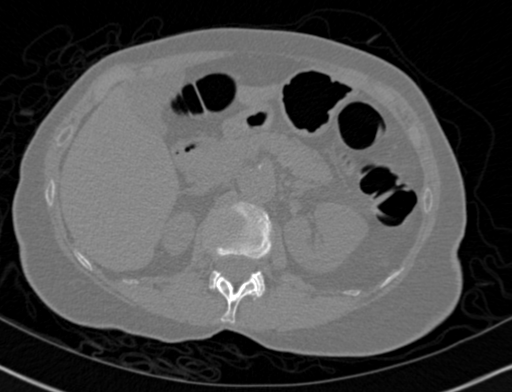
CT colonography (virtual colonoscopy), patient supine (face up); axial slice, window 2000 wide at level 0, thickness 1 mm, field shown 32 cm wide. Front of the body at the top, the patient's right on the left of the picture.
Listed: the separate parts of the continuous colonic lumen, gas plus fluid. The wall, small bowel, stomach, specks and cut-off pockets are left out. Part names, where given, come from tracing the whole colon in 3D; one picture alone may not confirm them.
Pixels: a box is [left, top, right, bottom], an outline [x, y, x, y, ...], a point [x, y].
Height: about 10 cm above the iliac crests. The open lumen of the colon shows in 5 places.
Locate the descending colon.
On the patient's left, outline [397, 190, 405, 192, 412, 191, 416, 200, 410, 211, 402, 220, 397, 224, 391, 225, 380, 220, 379, 218, 386, 218, 389, 216, 383, 212, 379, 206], 1.5 cm wide, no fluid.
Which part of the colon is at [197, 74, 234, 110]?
Transverse colon, 2.1 cm wide, gas only.
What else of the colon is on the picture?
Transverse colon, on the patient's right, outline [188, 85, 191, 85, 195, 92, 202, 110, 200, 112, 192, 112, 188, 108, 186, 111, 183, 111, 180, 108, 176, 109, 173, 107, 173, 103, 177, 101, 178, 96, 182, 99, 183, 98, 182, 91, 184, 87], 1.0 cm wide, filled with gas.
Splenic flexure running into the transverse colon, on the patient's left, [339, 103, 383, 148], 2.4 cm wide, gas only.
Splenic flexure, on the patient's left, outline [378, 167, 387, 169, 391, 174, 396, 177, 394, 180, 395, 186, 402, 186, 399, 188, 391, 187, 377, 195, 377, 190, 370, 193, 363, 191, 360, 184, 362, 179, 372, 169], 1.5 cm wide, filled with gas.